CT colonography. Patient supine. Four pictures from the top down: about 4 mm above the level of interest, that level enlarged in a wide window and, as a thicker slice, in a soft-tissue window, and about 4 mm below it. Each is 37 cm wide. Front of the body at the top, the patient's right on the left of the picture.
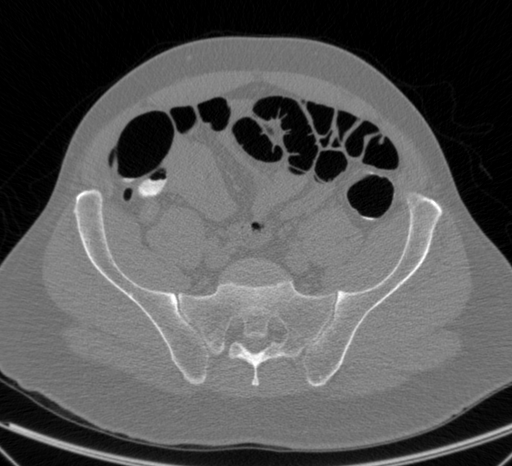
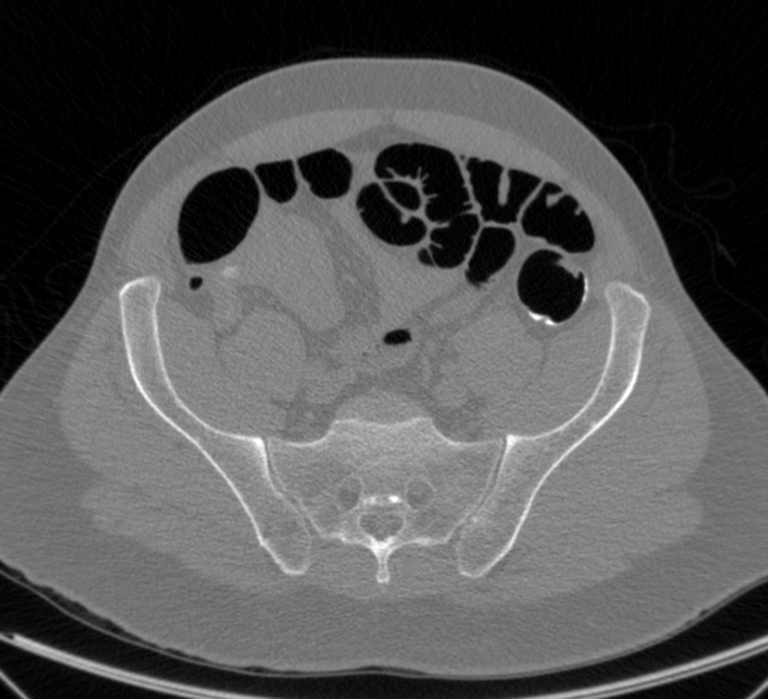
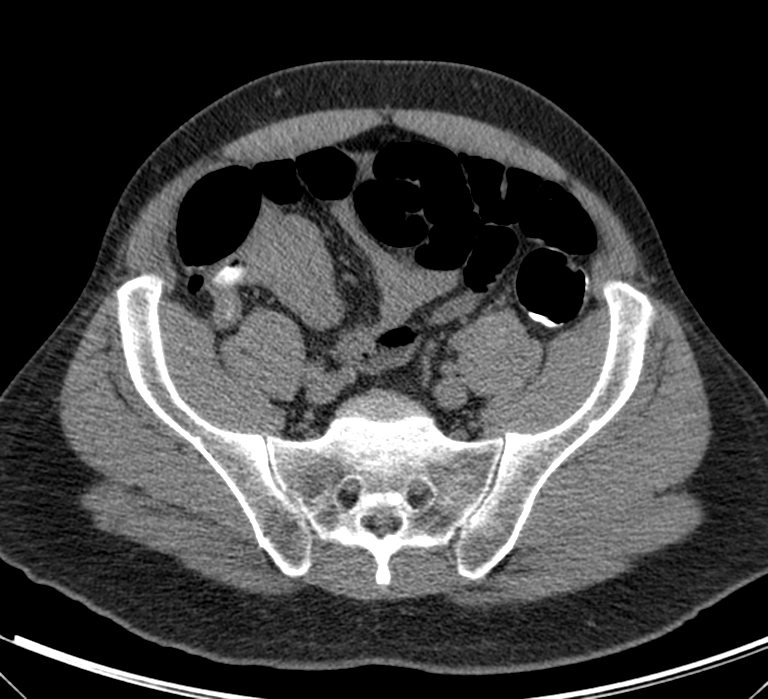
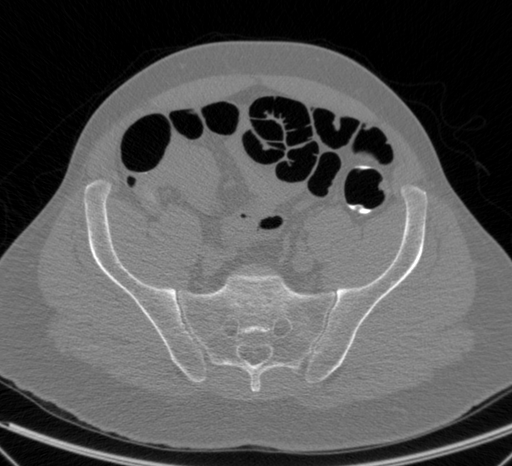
Level: about 6 cm below the iliac crests.
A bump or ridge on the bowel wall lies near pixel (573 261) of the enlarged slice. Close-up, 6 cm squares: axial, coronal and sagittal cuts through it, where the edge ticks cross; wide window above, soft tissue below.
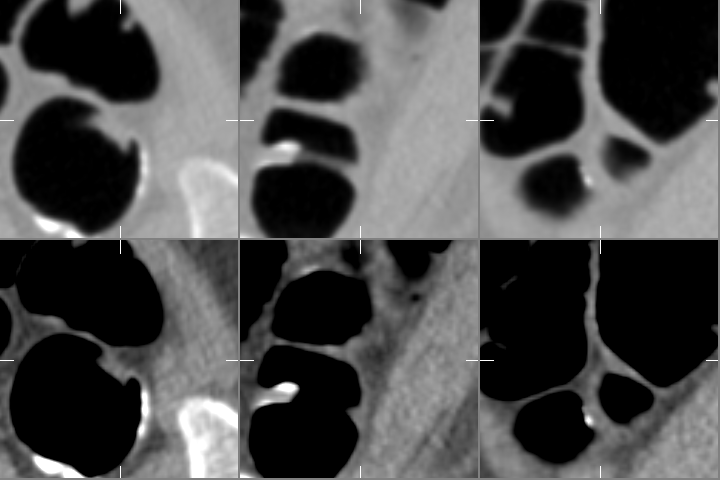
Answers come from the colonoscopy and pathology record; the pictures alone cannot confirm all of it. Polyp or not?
No polyp was recorded on CT colonography or optical colonoscopy, so a look-alike is likely.